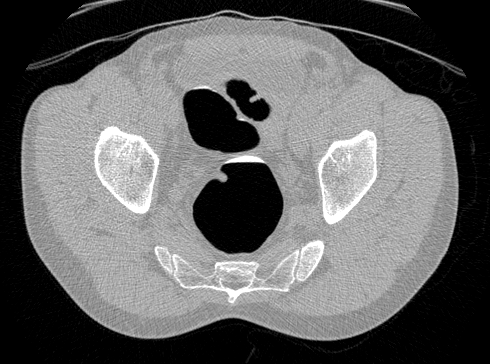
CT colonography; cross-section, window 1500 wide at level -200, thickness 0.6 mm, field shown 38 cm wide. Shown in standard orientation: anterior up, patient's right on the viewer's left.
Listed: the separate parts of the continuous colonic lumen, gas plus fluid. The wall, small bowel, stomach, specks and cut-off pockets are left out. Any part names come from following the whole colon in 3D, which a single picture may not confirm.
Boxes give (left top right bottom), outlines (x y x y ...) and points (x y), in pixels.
The fluid lies against the anterior wall of the bowel, so the patient is prone (face down).
Height: about 11 cm below the iliac crests. The open lumen of the colon shows in 2 places.
| Part | Side | Place | Width | Content |
| --- | --- | --- | --- | --- |
| colonic loop | on the patient's right | outline (198 86 209 87 231 106 238 121 246 122 255 129 258 141 254 146 239 151 222 151 202 146 194 140 183 103 186 94) | 3.7 cm | no fluid |
| colonic loop | near the midline | (193 156 282 252) | 5.6 cm | 5% of it is fluid, contrast-tagged, about 740 HU, up to 6 mm deep, fluid at (227 156 264 163) |
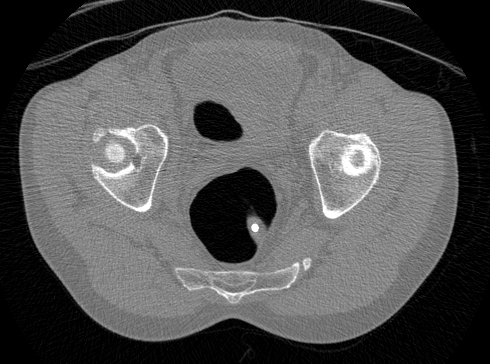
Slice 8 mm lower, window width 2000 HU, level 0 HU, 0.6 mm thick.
Colon lumen: 2 pieces.
| Part | Side | Place | Width | Content |
| --- | --- | --- | --- | --- |
| colonic loop | near the midline | (190 168 275 262) | 4.3 cm | gas-filled, no fluid |
| colonic loop | on the patient's right | (194 102 241 140) | 2.6 cm | filled with gas |